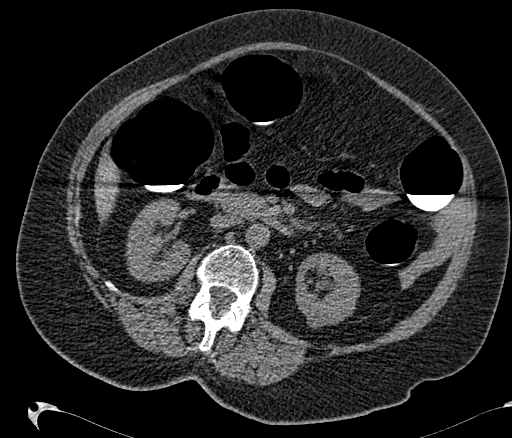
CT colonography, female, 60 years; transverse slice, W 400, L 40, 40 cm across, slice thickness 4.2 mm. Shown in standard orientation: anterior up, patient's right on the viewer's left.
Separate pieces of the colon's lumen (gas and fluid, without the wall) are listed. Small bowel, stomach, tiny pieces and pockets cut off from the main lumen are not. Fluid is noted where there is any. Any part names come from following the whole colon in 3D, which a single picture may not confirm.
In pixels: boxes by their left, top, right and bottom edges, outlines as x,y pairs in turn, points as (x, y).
Position: supine (lying on the back), as the fluid layers on the back side.
Height: about 8 cm above the iliac crests. Colon lumen: 6 pieces.
| Part | Side | Place | Width | Content |
| --- | --- | --- | --- | --- |
| ascending colon near the right colic (hepatic) flexure | on the patient's right | outline (128,123,133,123,131,146,129,152,130,156,128,163,126,161,126,164,123,165,120,163,123,163,120,160,120,156,116,149,115,142,117,140,117,136,121,128) | 1.2 cm | gas |
| right colic (hepatic) flexure running into the ascending colon | on the patient's right | (l=138, t=101, r=211, b=191) | 4.8 cm | about 5% fluid, tagged bright, near 1010 HU, up to 7 mm deep, fluid at (l=145, t=183, r=181, b=191) |
| transverse colon | on the patient's left | (l=226, t=57, r=284, b=120) | 4.2 cm | gas-filled; some tagged residue lies along the wall |
| transverse colon | on the patient's left | (l=288, t=76, r=300, b=110) | 0.9 cm | gas |
| descending colon | on the patient's left | (l=367, t=222, r=412, b=262) | 3.1 cm | gas |
| transverse colon | on the patient's left | (l=401, t=138, r=461, b=210) | 4.2 cm | 20% of it is fluid, contrast-tagged, about 960 HU, up to 14 mm deep, fluid at (l=408, t=193, r=453, b=210) |